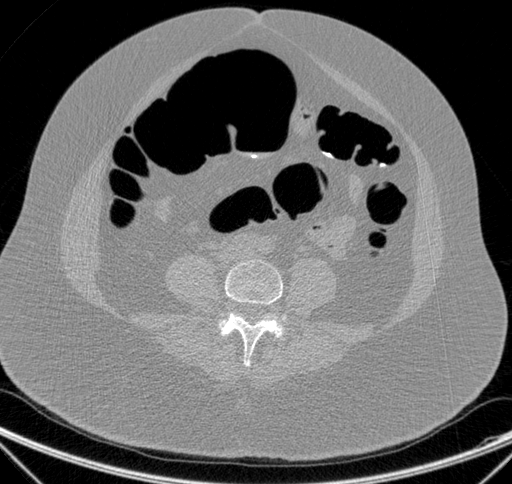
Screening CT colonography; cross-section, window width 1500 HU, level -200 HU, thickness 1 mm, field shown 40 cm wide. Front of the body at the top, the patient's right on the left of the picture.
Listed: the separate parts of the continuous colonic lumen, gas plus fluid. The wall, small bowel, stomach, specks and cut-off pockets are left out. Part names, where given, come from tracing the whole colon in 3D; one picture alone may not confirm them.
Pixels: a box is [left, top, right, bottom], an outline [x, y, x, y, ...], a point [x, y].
Position: supine, as the fluid layers on the posterior side.
Level: about 2 cm above the top of the iliac crests. 9 separate pieces of colon lumen.
1. Colonic loop, on the patient's right: [110, 170, 140, 200]; 1.7 cm wide; gas-filled, no fluid.
2. Colonic loop, on the patient's right: [111, 200, 133, 226]; 1.6 cm wide; gas only.
3. Colonic loop, on the patient's right: outline [124, 136, 129, 138, 134, 143, 144, 157, 145, 166, 147, 169, 146, 175, 130, 171, 116, 163, 113, 155, 114, 149, 117, 142, 121, 137]; 2.0 cm wide; gas-filled, no fluid.
4. Colonic loop, near the midline: [134, 50, 295, 173]; 6.1 cm wide; under 5% fluid, up to 7 mm deep, fluid at [243, 150, 275, 158].
5. Colonic loop, near the midline: outline [249, 187, 257, 187, 265, 192, 275, 217, 267, 217, 262, 221, 249, 217, 245, 224, 228, 231, 219, 231, 214, 228, 210, 220, 213, 210, 228, 197]; 2.4 cm wide; gas only.
6. Colonic loop, on the patient's left: [273, 163, 320, 218]; 3.4 cm wide; no fluid.
7. Colonic loop, on the patient's left: outline [327, 106, 338, 109, 338, 116, 348, 112, 357, 114, 386, 130, 391, 137, 385, 149, 388, 151, 397, 147, 395, 160, 386, 163, 372, 157, 370, 162, 358, 164, 355, 158, 362, 148, 360, 143, 354, 145, 350, 157, 346, 159, 323, 150, 319, 141, 326, 131, 318, 128, 317, 123, 320, 113]; 2.6 cm wide; gas-filled; some tagged residue lies along the wall.
8. Colonic loop, on the patient's left: [367, 183, 405, 223]; 2.5 cm wide; no fluid.
9. Colonic loop, on the patient's left: [370, 233, 384, 246]; 1.0 cm wide; no fluid.